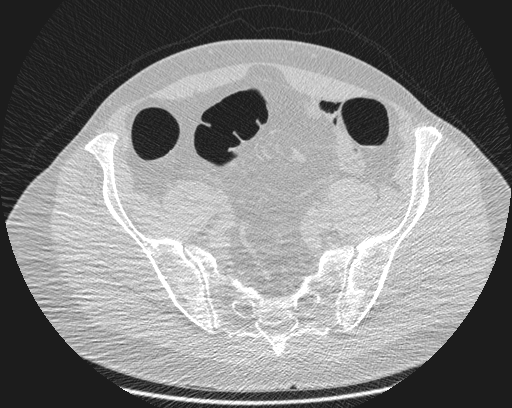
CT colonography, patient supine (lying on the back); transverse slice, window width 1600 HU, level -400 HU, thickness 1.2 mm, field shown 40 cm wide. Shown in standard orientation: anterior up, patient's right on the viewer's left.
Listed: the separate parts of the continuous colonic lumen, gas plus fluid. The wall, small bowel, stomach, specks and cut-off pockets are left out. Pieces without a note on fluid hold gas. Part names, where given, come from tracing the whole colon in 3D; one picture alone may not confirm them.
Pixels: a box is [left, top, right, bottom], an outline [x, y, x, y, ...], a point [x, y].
Height: about 9 cm below the top of the iliac crests. Colon lumen: 3 pieces.
Loop of colon, on the patient's right, at [132, 108, 178, 159]: 3.5 cm wide. Loop of colon, on the patient's right, at outline [249, 90, 256, 91, 262, 97, 267, 113, 265, 122, 262, 123, 257, 117, 254, 122, 258, 129, 248, 139, 243, 139, 233, 130, 231, 133, 239, 142, 227, 148, 226, 151, 233, 156, 225, 162, 219, 164, 201, 156, 195, 146, 195, 132, 201, 124, 209, 128, 212, 125, 202, 120, 204, 112, 232, 94]: 2.9 cm wide. Loop of colon, on the patient's left, at [342, 98, 388, 144]: 3.2 cm wide.